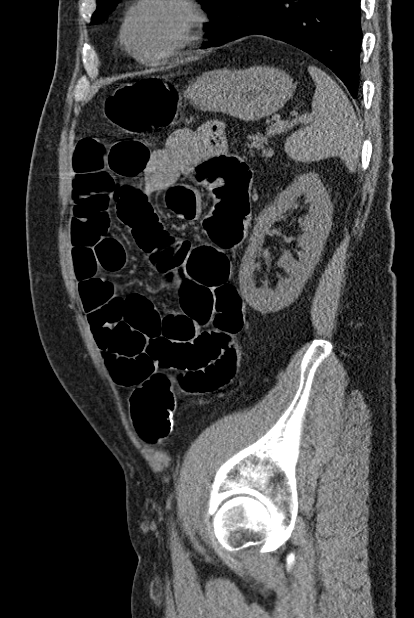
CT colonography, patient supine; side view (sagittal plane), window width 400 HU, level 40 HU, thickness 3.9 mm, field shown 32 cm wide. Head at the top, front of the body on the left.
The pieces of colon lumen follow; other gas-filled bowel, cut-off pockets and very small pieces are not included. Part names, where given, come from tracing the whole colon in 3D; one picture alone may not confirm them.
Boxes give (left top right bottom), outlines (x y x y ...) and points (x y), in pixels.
The plane lies 8 cm left of the midline. Colon lumen: 2 pieces.
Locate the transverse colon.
(106 80 175 130), 3.2 cm wide, gas only.
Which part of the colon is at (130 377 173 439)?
Sigmoid colon near the descending colon, 2.6 cm wide, gas, with bright residue at its wall.